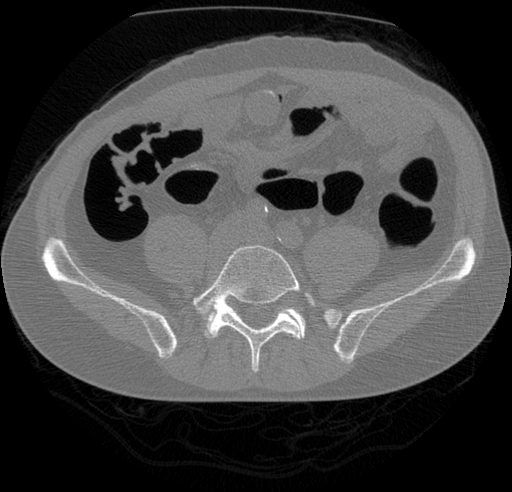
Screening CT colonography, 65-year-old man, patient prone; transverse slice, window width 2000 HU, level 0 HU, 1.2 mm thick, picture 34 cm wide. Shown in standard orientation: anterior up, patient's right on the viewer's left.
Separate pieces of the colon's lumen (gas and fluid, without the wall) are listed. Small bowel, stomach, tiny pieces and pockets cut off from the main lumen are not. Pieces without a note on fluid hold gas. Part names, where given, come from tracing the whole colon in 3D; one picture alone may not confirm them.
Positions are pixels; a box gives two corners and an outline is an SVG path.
Height: about 2 cm below the top of the iliac crests. Colon lumen: 2 pieces.
1. Junction of the sigmoid and descending colon, on the patient's left: x1=379 y1=195 x2=432 y2=244; 2.5 cm wide.
2. Junction of the sigmoid and descending colon, on the patient's left: x1=400 y1=158 x2=436 y2=200; 2.1 cm wide.